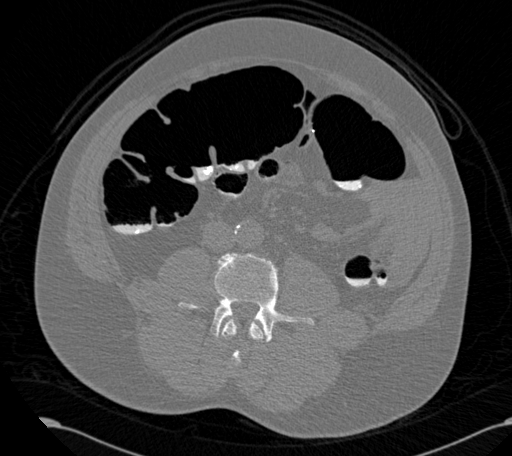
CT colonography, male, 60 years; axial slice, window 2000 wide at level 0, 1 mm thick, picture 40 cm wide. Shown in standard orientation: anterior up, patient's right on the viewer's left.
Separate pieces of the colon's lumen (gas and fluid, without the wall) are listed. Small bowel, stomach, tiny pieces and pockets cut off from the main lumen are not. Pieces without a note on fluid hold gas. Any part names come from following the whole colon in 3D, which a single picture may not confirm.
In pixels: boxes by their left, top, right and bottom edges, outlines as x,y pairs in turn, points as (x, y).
Patient supine: fluid settles along the posterior wall.
The slice lies about 1 cm above the top of the iliac crests. 4 separate pieces of colon lumen.
1. Colonic loop, across the midline: outline (257,66,279,68,300,82,302,96,292,107,300,109,302,123,294,137,241,172,216,167,212,144,207,153,213,171,203,180,187,181,167,165,168,176,197,191,189,211,176,210,171,225,159,226,152,205,148,230,114,229,104,201,109,164,121,161,137,185,148,184,152,176,123,157,147,162,142,153,121,146,134,122,154,110,169,125,171,119,157,106,168,94); 6.9 cm wide; about 5% fluid, tagged (530 HU), up to 10 mm deep, fluid at (l=218, t=159, r=257, b=172), (l=185, t=165, r=213, b=182), (l=158, t=221, r=170, b=226) and (l=112, t=222, r=151, b=234).
2. Colonic loop, on the patient's left: outline (334,95,357,103,372,121,390,131,404,158,403,170,397,177,381,179,363,173,359,176,361,186,353,190,335,183,312,121,317,105); 4.8 cm wide; about 5% fluid, tagged bright, near 790 HU, up to 10 mm deep, fluid at (l=335, t=178, r=361, b=190).
3. Colonic loop, on the patient's left: (l=346, t=256, r=373, b=286); 1.9 cm wide; about 30% fluid, tagged (620 HU), up to 9 mm deep, fluid at (l=346, t=275, r=373, b=286).
4. Colonic loop, on the patient's left: (l=376, t=273, r=386, b=285); 0.7 cm wide; about 80% fluid, tagged bright, near 670 HU, up to 8 mm deep, fluid at (l=376, t=276, r=386, b=285).